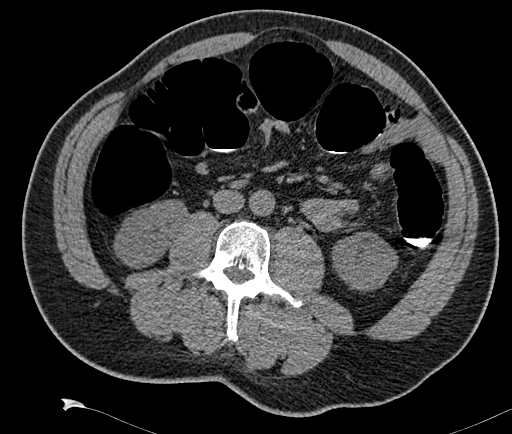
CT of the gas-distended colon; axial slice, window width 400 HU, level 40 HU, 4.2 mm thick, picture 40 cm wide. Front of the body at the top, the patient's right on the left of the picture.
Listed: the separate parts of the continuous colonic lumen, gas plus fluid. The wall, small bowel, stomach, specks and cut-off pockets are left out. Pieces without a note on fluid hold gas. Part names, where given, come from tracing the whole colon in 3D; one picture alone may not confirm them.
Pixels: a box is [left, top, right, bottom], an outline [x, y, x, y, ...], a point [x, y].
Position: supine (face up), as the fluid layers on the back side.
The slice lies about 4 cm above the top of the iliac crests. The open lumen of the colon shows in 5 places.
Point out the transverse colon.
On the patient's left, [250, 43, 330, 119], 5.2 cm wide; on the patient's left, [317, 85, 384, 150], 4.4 cm wide, gas, with bright residue at its wall.
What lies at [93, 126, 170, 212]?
Ascending colon near the right colic (hepatic) flexure, 4.7 cm wide.
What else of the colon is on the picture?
Cecum near the ascending colon, on the patient's right, [132, 59, 247, 154], 4.7 cm wide, a little fluid, contrast-tagged, about 310 HU, up to 4 mm deep, fluid at [215, 148, 233, 152].
Descending colon, on the patient's left, outline [405, 144, 420, 151, 420, 156, 414, 159, 416, 161, 427, 162, 442, 203, 439, 225, 429, 235, 429, 242, 423, 246, 406, 239, 403, 232, 411, 231, 400, 220, 398, 202, 405, 194, 399, 191, 402, 185, 396, 181, 395, 173, 406, 164, 394, 165, 392, 158, 396, 148], 3.3 cm wide, fluid fills about 5%, contrast-tagged, about 690 HU, up to 9 mm deep, fluid at [406, 235, 430, 246].